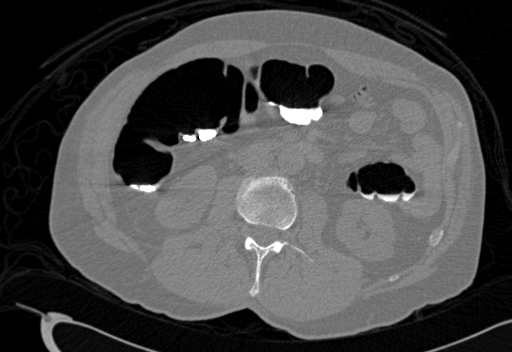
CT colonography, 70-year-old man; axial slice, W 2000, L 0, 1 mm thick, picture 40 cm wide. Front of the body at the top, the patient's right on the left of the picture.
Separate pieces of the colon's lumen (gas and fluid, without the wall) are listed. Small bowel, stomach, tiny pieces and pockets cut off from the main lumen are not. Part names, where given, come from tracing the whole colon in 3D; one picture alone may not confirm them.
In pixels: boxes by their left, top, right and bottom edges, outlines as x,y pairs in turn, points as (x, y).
The fluid lies against the back wall of the bowel, so the patient is supine.
Height: about 4 cm above the iliac crests. Colon lumen: 4 pieces.
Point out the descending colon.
On the patient's left, (l=349, t=162, r=414, b=201), 2.8 cm wide, 20% of it is fluid, contrast-tagged, about 700 HU, up to 9 mm deep, fluid at (l=361, t=190, r=413, b=201).
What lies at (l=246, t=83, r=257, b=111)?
Cecum near the ascending colon, 0.9 cm wide, filled with gas.
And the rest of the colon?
Ascending colon near the cecum, on the patient's right, outline (206,58,222,62,224,77,229,65,242,75,238,127,225,132,222,129,228,118,224,115,214,128,214,136,207,140,185,140,181,130,177,132,177,142,171,145,152,136,143,138,145,144,171,156,170,167,152,191,129,186,114,169,113,162,116,144,135,102,164,73), 5.3 cm wide, about 5% fluid, tagged bright, near 2290 HU, up to 12 mm deep, fluid at (l=183, t=127, r=215, b=141) and (l=129, t=181, r=158, b=191).
Transverse colon, near the midline, (l=261, t=60, r=333, b=124), 3.4 cm wide, 20% of it is fluid, tagged (2410 HU), up to 19 mm deep, fluid at (l=269, t=101, r=319, b=124).